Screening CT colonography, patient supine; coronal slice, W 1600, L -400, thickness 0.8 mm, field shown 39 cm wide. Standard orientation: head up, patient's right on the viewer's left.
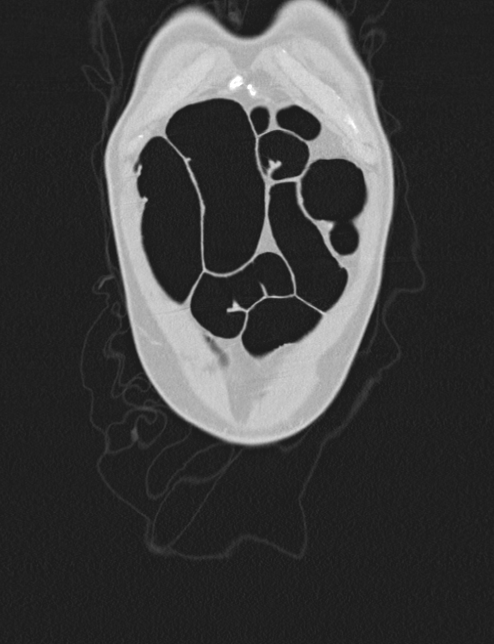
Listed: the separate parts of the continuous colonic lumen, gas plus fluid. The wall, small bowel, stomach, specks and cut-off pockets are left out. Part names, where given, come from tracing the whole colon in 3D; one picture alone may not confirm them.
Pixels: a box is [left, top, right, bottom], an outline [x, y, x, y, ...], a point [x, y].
Colon lumen: 3 pieces.
| Part | Side | Place | Width | Content |
| --- | --- | --- | --- | --- |
| colonic loop | on the patient's right | [136, 137, 201, 302] | 4.5 cm | filled with gas |
| colonic loop | near the midline | outline [211, 99, 232, 100, 241, 106, 253, 133, 255, 164, 264, 187, 263, 220, 254, 251, 238, 267, 224, 272, 206, 267, 206, 206, 189, 164, 191, 158, 183, 155, 166, 133, 176, 112] | 5.4 cm | filled with gas |
| colonic loop | on the patient's left | [302, 159, 365, 254] | 4.7 cm | gas-filled, no fluid |